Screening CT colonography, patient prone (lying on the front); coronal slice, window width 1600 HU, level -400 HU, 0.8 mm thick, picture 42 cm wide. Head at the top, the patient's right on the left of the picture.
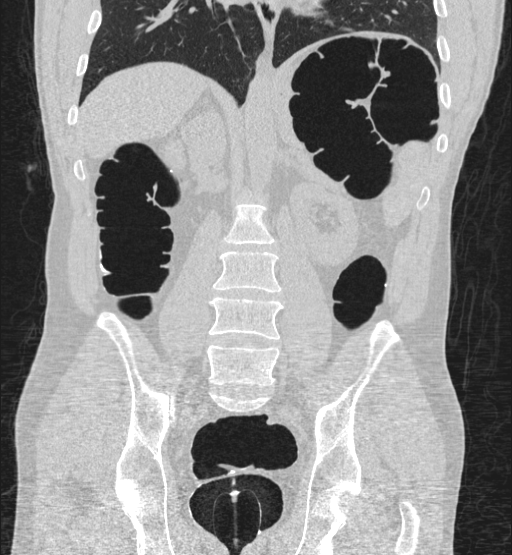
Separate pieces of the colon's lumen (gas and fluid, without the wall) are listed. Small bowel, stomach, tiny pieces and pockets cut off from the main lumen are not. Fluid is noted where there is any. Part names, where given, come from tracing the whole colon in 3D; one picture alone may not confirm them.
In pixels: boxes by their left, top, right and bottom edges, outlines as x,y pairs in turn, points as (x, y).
The open lumen of the colon shows in 8 places.
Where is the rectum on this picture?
Near the midline, outline (228,477,228,487,231,487,229,491,217,496,230,496,234,520,237,518,236,503,242,491,252,493,258,506,255,536,241,547,238,554,230,554,214,529,213,533,200,525,190,506,195,491,203,484), 2.8 cm wide, gas, with bright residue at its wall; near the midline, outline (243,474,262,476,278,486,282,501,281,511,278,519,270,526,260,528,262,512,264,511,258,498,261,496,256,495,252,489,244,488,242,485,238,487,242,488,241,489,234,487,238,485,236,477), 1.8 cm wide.
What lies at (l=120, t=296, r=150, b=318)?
Upper cecum or lowest ascending colon, 1.7 cm wide.
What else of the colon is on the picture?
Hepatic flexure running into the ascending colon, on the patient's right, (l=95, t=143, r=178, b=295), 4.9 cm wide, gas, with bright residue at its wall.
Sigmoid colon near the rectum, across the midline, (l=192, t=415, r=296, b=478), 4.1 cm wide.
Descending colon near the left colic (splenic) flexure, on the patient's left, outline (352,36,377,41,374,61,370,59,367,67,377,68,379,78,365,97,345,98,344,102,351,109,364,108,364,118,372,127,369,132,379,138,375,143,382,141,391,152,387,184,376,195,363,198,347,190,344,184,349,174,335,180,315,164,314,156,324,148,310,151,298,138,289,106,291,98,300,94,293,89,292,81,301,63,315,52,323,59,325,56,318,49,321,46), 4.7 cm wide.
Descending colon, on the patient's left, (l=333, t=255, r=385, b=327), 3.8 cm wide.
Left colic (splenic) flexure running into the transverse colon, on the patient's left, (l=371, t=39, r=438, b=143), 4.7 cm wide.